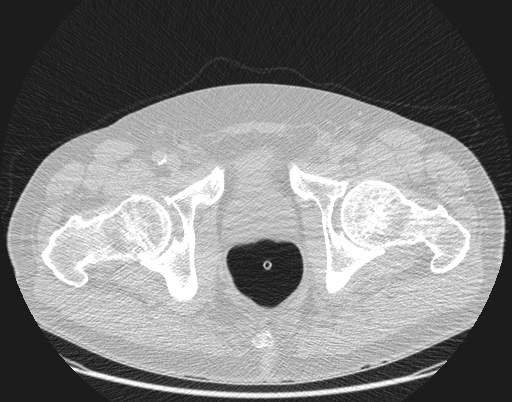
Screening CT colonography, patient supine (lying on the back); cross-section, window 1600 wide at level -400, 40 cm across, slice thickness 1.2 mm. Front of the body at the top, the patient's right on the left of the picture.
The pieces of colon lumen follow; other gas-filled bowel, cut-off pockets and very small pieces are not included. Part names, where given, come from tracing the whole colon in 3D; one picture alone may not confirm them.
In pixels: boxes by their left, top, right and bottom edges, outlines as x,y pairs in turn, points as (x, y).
Level: about 18 cm below the top of the iliac crests. One piece of colon lumen.
Rectum, near the midline, at (l=227, t=240, r=302, b=306): 4.6 cm wide, gas only.